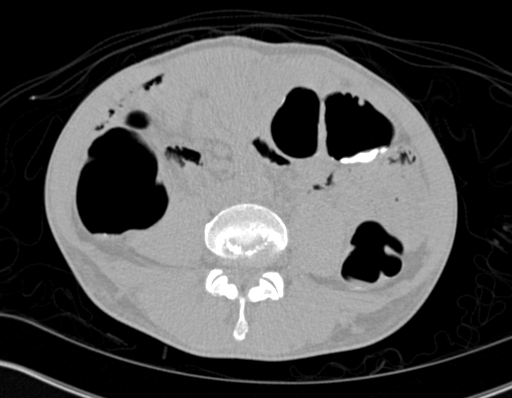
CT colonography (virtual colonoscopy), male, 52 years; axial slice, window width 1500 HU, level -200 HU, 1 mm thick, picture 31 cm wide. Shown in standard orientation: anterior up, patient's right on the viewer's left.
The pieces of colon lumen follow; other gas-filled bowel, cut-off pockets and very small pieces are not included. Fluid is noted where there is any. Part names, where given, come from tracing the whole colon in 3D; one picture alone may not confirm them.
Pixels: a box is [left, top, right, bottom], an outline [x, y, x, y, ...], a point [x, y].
The fluid lies against the back wall of the bowel, so the patient is supine.
The slice lies at the top of the iliac crests. 5 separate pieces of colon lumen.
1. Ascending colon near the cecum, on the patient's right: [77, 128, 167, 233]; 4.8 cm wide.
2. Cecum-ascending junction, on the patient's right: [128, 113, 146, 127]; 0.8 cm wide.
3. Sigmoid colon, on the patient's left: [271, 88, 318, 157]; 2.8 cm wide.
4. Sigmoid colon, on the patient's left: [325, 93, 392, 162]; 3.4 cm wide; fluid fills about 10%, tagged (980 HU), fluid at [340, 145, 388, 162].
5. Descending colon near the sigmoid colon, on the patient's left: [342, 222, 401, 281]; 2.0 cm wide.